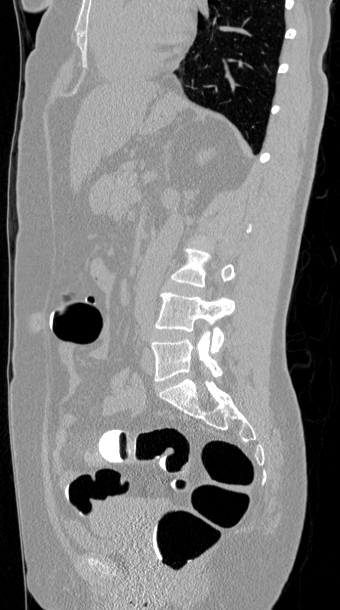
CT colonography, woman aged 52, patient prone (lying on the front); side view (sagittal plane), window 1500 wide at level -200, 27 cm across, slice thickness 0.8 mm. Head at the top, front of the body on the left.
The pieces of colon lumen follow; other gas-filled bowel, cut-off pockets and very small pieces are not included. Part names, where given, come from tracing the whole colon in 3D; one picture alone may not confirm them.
Pixels: a box is [left, top, right, bottom], an outline [x, y, x, y, ...], a point [x, y].
The plane lies 2 cm left of the midline. The open lumen of the colon shows in 8 places.
| Part | Place | Width | Content |
| --- | --- | --- | --- |
| transverse colon | [49, 303, 101, 343] | 3.0 cm | about 5% fluid, tagged (820 HU), up to 5 mm deep, fluid at [49, 312, 55, 325] |
| sigmoid colon | outline [104, 469, 117, 472, 119, 474, 119, 484, 122, 486, 127, 482, 127, 489, 124, 492, 107, 494, 104, 498, 90, 496, 88, 498, 90, 510, 84, 513, 70, 501, 70, 485, 83, 475, 90, 476, 94, 482, 96, 480, 96, 473] | 1.8 cm | gas, with bright residue at its wall |
| sigmoid colon | [99, 431, 125, 460] | 1.9 cm | fluid-filled, almost no gas, contrast-tagged, about 1640 HU |
| sigmoid colon | outline [166, 428, 174, 429, 188, 443, 187, 461, 176, 471, 169, 471, 167, 469, 166, 461, 168, 464, 168, 456, 175, 452, 172, 446, 166, 446, 164, 450, 159, 454, 155, 454, 151, 459, 140, 459, 136, 454, 139, 435] | 1.8 cm | gas, with bright residue at its wall |
| rectum | outline [179, 511, 200, 519, 217, 530, 219, 536, 199, 555, 187, 559, 182, 566, 173, 568, 159, 558, 163, 554, 159, 554, 153, 544, 158, 538, 159, 521, 168, 513] | 3.7 cm | a little fluid, tagged (1030 HU), up to 5 mm deep, fluid at [153, 542, 159, 550] |
| sigmoid colon | [171, 481, 184, 487] | 0.6 cm | fluid fills about 45%, tagged bright, near 920 HU, up to 5 mm deep, fluid at [171, 481, 176, 487] |
| upper rectum or lowest sigmoid colon | [192, 485, 248, 527] | 2.8 cm | gas only |
| upper rectum or lowest sigmoid colon | [202, 441, 253, 484] | 3.0 cm | filled with gas |